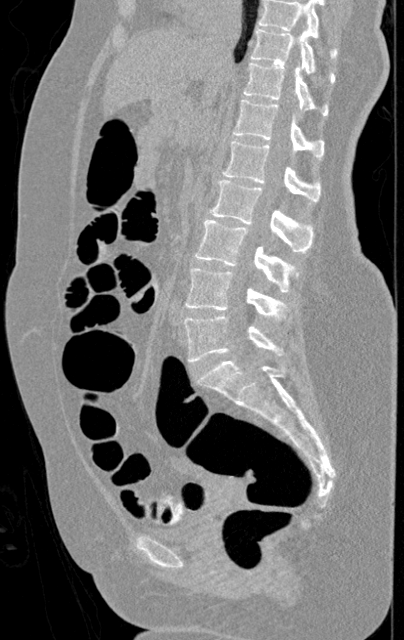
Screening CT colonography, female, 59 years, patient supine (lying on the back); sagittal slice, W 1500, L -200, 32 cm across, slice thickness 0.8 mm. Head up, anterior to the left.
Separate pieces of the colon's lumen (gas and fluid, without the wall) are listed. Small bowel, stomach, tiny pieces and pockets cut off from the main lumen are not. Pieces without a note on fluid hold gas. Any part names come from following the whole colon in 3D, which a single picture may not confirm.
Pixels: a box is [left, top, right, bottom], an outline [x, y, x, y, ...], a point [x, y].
The plane lies in the midline. The open lumen of the colon shows in 5 places.
1. Cecum: [62, 331, 133, 391]; 4.6 cm wide.
2. Transverse colon: [87, 120, 136, 206]; 3.5 cm wide.
3. Sigmoid colon: outline [169, 356, 181, 362, 193, 391, 182, 402, 188, 403, 198, 396, 207, 410, 179, 446, 172, 445, 165, 439, 156, 417, 163, 364]; 3.0 cm wide.
4. Rectum near the sigmoid colon: outline [215, 414, 251, 424, 289, 446, 310, 477, 303, 502, 288, 506, 250, 501, 247, 488, 257, 480, 251, 468, 238, 476, 213, 472, 194, 462, 187, 455, 187, 447]; 4.4 cm wide.
5. Rectum: outline [256, 510, 265, 513, 287, 513, 290, 517, 286, 524, 255, 542, 260, 553, 259, 559, 253, 566, 244, 567, 233, 560, 226, 550, 223, 537, 224, 524, 229, 516, 238, 511]; 2.8 cm wide.